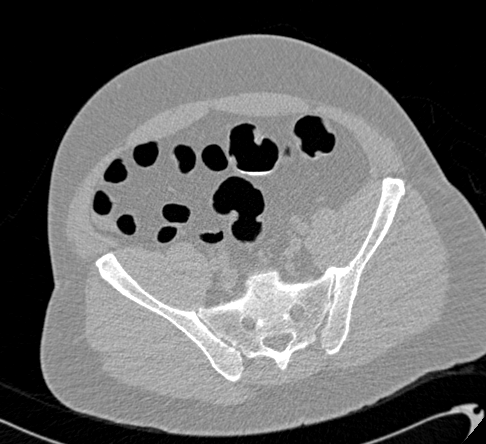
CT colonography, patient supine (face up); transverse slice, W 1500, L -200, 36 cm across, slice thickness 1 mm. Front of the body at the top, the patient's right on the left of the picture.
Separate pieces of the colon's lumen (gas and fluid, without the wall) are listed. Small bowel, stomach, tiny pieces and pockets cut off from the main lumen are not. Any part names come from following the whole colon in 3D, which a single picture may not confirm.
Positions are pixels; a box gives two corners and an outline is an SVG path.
Height: about 6 cm below the top of the iliac crests. 3 separate pieces of colon lumen.
1. Sigmoid colon near the rectum, near the midline: outline M230 177L243 179L261 194L263 207L261 212L254 217L260 226L253 239L242 240L234 235L232 226L239 219L238 211L233 208L221 213L213 205L215 193Z; 2.4 cm wide; filled with gas.
2. Sigmoid colon, near the midline: x1=229 y1=124 x2=277 y2=175; 2.2 cm wide; fluid fills about 5%, tagged (700 HU), up to 4 mm deep, fluid at x1=245 y1=171 x2=267 y2=175.
3. Junction of the sigmoid and descending colon, on the patient's left: outline M306 116L318 117L326 132L333 135V145L329 151L326 152L317 149L313 152L312 156L302 149V139L294 130L297 122Z; 1.9 cm wide; gas only.
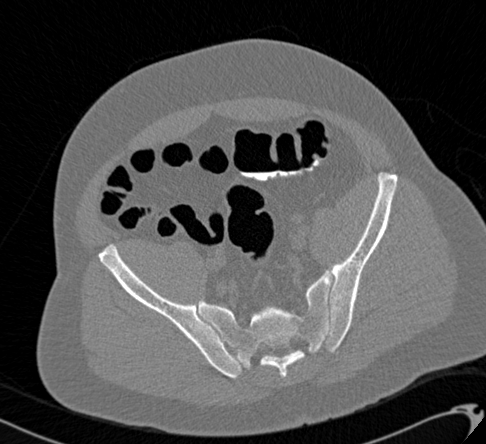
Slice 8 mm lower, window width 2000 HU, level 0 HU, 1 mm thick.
The open lumen of the colon shows in 2 places.
1. Rectosigmoid region, near the midline: x1=228 y1=186 x2=272 y2=258; 2.7 cm wide; no fluid.
2. Sigmoid colon near the descending colon, near the midline: outline M309 121L322 125L326 139L320 143L325 149L324 156L315 151L311 154L312 161L307 166L310 170L277 174L262 180L243 175L242 170L236 166L235 137L237 132L243 130L270 136L268 154L276 164L279 162L277 139L282 134L290 135L295 159L300 165L303 157L302 136L297 129H303Z; 2.5 cm wide; about 10% fluid, tagged bright, near 1000 HU, fluid at x1=241 y1=167 x2=307 y2=180.
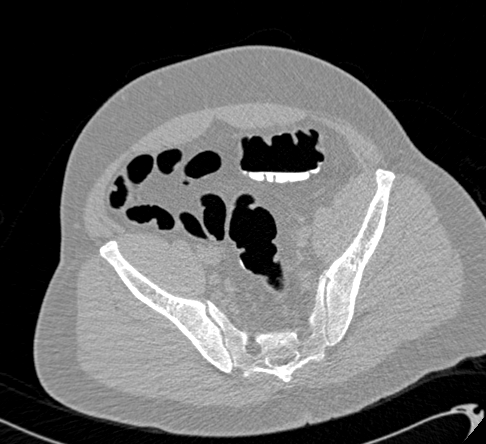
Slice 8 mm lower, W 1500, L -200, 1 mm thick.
The open lumen of the colon shows in 2 places.
1. Rectosigmoid region, near the midline: outline M243 195L252 198L253 201L246 207L248 209L253 211L260 207L273 219L276 232L270 242L276 251L271 259L279 265L280 275L275 278L278 280L277 286L269 282L266 274L255 273L245 266L240 255L246 249L243 246L238 247L230 236L233 211L237 200Z; 2.9 cm wide; filled with gas.
2. Sigmoid colon, on the patient's left: x1=241 y1=130 x2=323 y2=182; 2.9 cm wide; fluid fills about 20%, tagged (1040 HU), up to 12 mm deep, fluid at x1=244 y1=167 x2=318 y2=182.